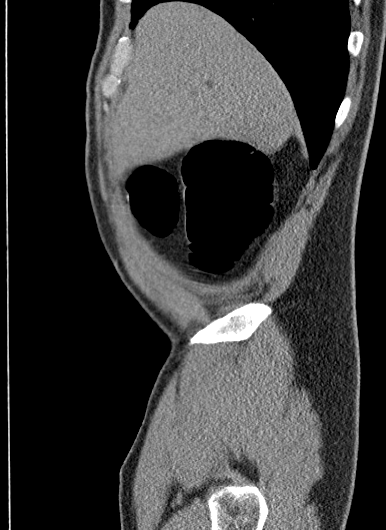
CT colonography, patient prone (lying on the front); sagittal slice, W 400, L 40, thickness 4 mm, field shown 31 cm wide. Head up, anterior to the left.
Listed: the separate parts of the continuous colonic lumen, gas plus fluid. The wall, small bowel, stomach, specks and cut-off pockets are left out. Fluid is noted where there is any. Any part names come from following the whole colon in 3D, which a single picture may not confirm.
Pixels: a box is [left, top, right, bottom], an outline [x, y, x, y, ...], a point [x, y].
The plane lies 12 cm right of the midline. 3 separate pieces of colon lumen.
| Part | Place | Width |
| --- | --- | --- |
| transverse colon | [129, 168, 177, 235] | 3.5 cm |
| right colic (hepatic) flexure running into the ascending colon | [183, 142, 271, 259] | 6.1 cm |
| ascending colon | outline [193, 255, 227, 264, 219, 268, 209, 268, 197, 263, 194, 260] | 0.8 cm |